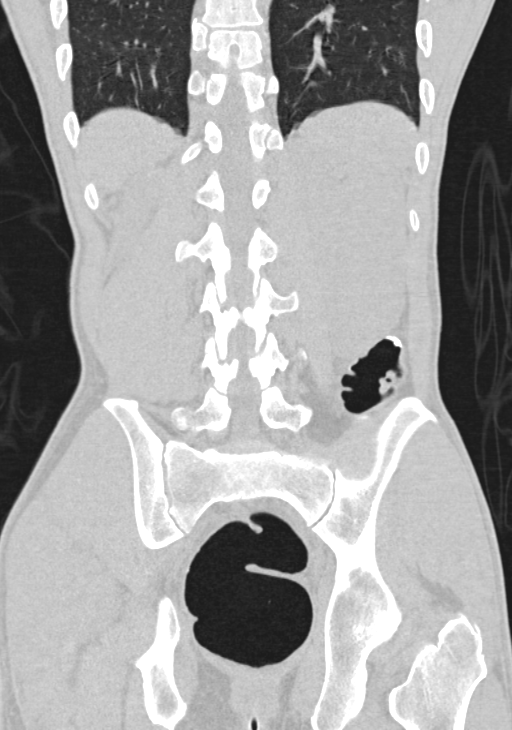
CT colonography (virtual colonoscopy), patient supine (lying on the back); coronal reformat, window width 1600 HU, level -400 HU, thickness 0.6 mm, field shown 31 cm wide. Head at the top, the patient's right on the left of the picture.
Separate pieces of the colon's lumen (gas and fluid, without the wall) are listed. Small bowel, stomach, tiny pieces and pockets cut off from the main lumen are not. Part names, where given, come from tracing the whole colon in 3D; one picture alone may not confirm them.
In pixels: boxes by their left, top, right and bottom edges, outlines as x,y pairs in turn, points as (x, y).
Colon lumen: 2 pieces.
Rectum near the sigmoid colon, across the midline, at (l=185, t=514, r=311, b=666): 5.5 cm wide, no fluid. Descending colon near the sigmoid colon, on the patient's left, at outline (384,339,399,348,397,369,387,369,384,376,377,379,379,385,377,391,380,396,378,402,359,412,350,411,345,406,342,392,350,392,353,388,343,385,342,379,344,375,354,377,356,373,352,366,357,364,360,358,366,357,371,349): 1.6 cm wide, gas, with bright residue at its wall.